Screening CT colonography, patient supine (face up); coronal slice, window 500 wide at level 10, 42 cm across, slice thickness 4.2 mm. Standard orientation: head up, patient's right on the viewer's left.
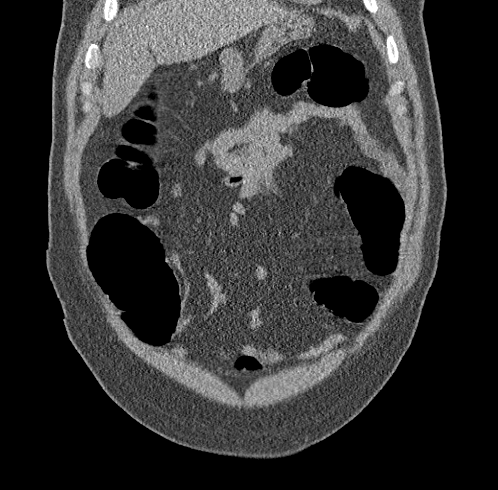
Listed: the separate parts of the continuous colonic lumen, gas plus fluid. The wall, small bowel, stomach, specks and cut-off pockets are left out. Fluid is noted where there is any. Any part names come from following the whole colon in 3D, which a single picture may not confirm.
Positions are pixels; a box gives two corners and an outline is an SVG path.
The open lumen of the colon shows in 7 places.
| Part | Side | Place | Width |
| --- | --- | --- | --- |
| cecum near the ascending colon | on the patient's right | outline M112 215L128 217L152 233L176 283L179 303L175 324L160 343L146 340L125 320L128 319L124 314L132 310L118 307L90 265L88 249L94 230Z | 5.9 cm |
| transverse colon | on the patient's right | x1=99 y1=160 x2=157 y2=207 | 2.7 cm |
| transverse colon | on the patient's right | x1=125 y1=122 x2=150 y2=141 | 1.6 cm |
| transverse colon | on the patient's left | x1=273 y1=51 x2=309 y2=92 | 2.3 cm |
| transverse colon near the left colic (splenic) flexure | on the patient's left | x1=309 y1=46 x2=365 y2=105 | 3.8 cm |
| sigmoid colon | on the patient's left | x1=316 y1=278 x2=376 y2=318 | 2.8 cm |
| sigmoid colon | on the patient's left | outline M348 169L377 176L375 178L387 182L401 200L403 218L395 245L394 265L388 272L374 271L368 265L361 232L364 230L355 224L342 194L341 179Z | 4.2 cm |